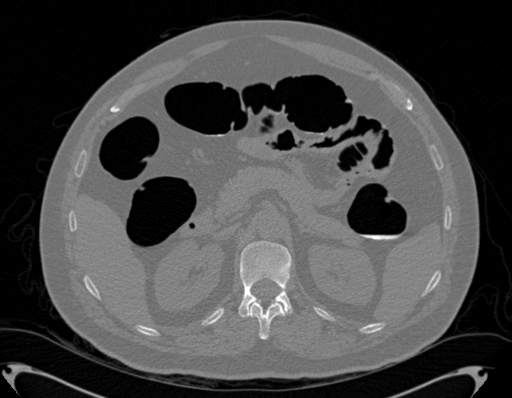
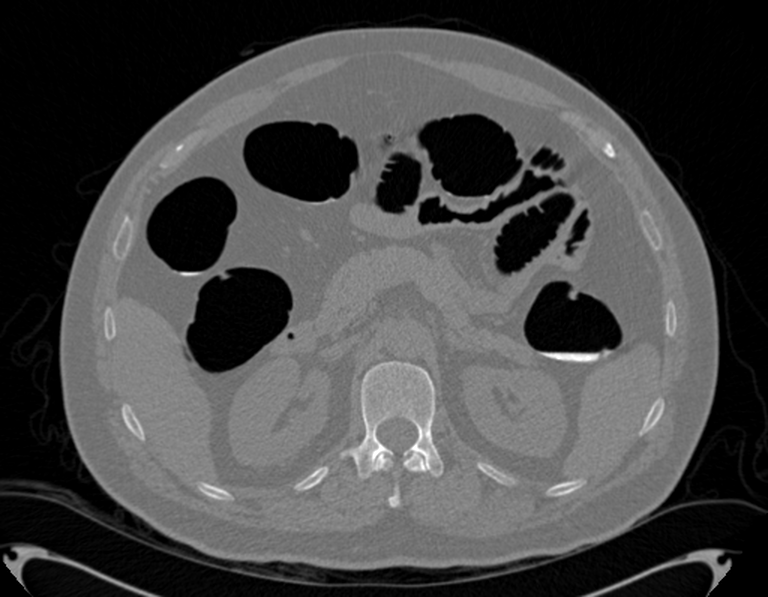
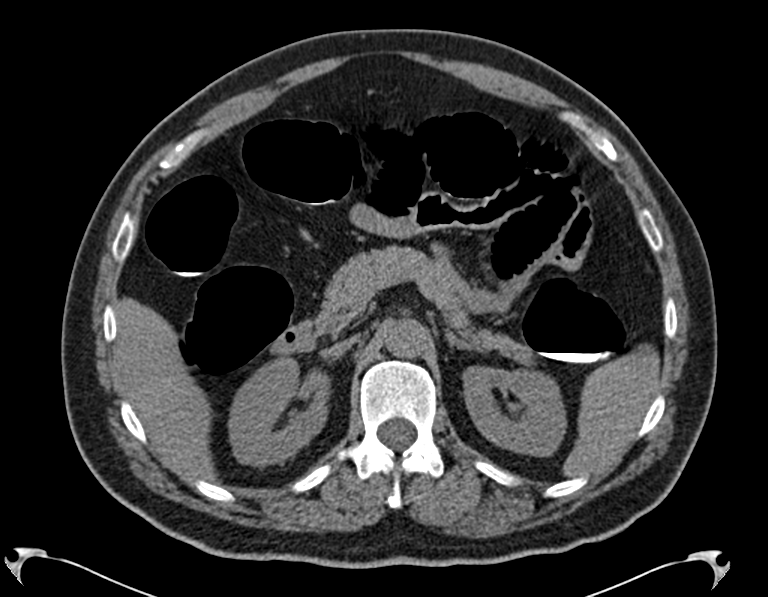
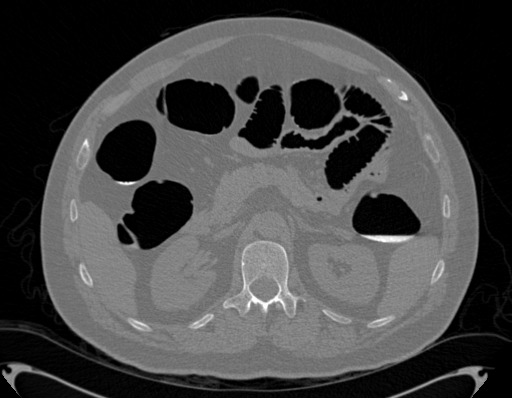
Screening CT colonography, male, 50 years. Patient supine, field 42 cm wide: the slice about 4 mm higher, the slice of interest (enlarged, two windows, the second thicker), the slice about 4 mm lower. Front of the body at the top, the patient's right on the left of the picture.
Height: about 11 cm above the top of the iliac crests.
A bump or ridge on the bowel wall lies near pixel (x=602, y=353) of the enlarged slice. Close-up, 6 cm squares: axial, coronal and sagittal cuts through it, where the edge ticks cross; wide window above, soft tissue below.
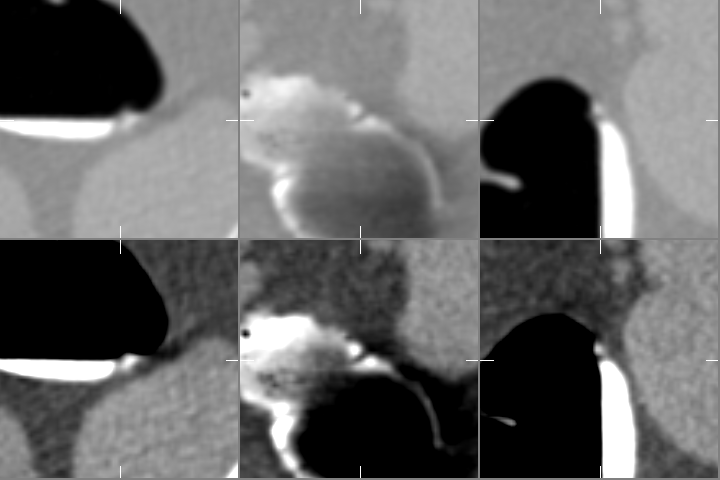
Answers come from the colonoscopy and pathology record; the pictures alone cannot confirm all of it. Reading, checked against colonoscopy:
No polyp was recorded on CT colonography or optical colonoscopy, so a look-alike is likely.